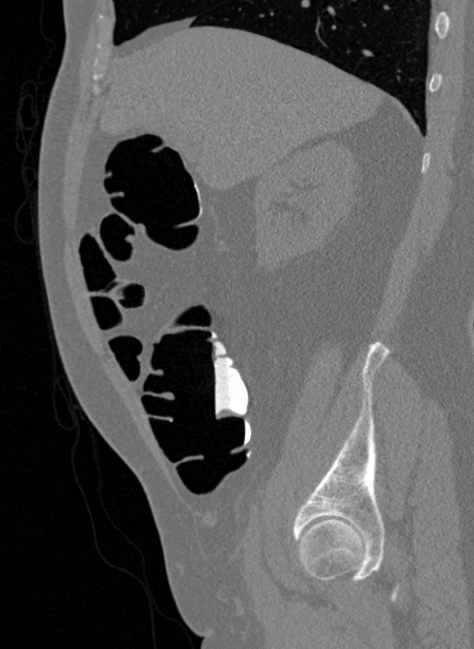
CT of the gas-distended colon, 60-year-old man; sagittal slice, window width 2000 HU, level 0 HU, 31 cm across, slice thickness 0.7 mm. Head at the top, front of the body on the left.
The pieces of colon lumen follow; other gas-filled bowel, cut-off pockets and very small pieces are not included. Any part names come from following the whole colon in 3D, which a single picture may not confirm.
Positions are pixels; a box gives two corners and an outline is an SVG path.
The fluid lies against the posterior wall of the bowel, so the patient is supine (lying on the back).
The plane lies 8 cm right of the midline. 3 separate pieces of colon lumen.
Loop of colon at x1=104 y1=135 x2=202 y2=248: 4.5 cm wide, under 5% fluid, up to 5 mm deep, fluid at x1=196 y1=198 x2=202 y2=217. Loop of colon at x1=142 y1=331 x2=250 y2=492: 4.1 cm wide, about 15% fluid, tagged (1030 HU), up to 25 mm deep, fluid at x1=211 y1=342 x2=248 y2=413 and x1=242 y1=418 x2=250 y2=444. Loop of colon at x1=177 y1=306 x2=209 y2=325: 1.2 cm wide, filled with gas.